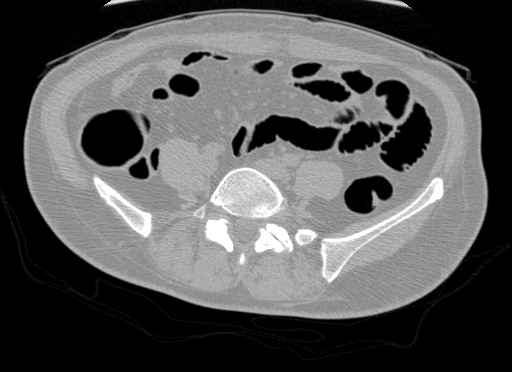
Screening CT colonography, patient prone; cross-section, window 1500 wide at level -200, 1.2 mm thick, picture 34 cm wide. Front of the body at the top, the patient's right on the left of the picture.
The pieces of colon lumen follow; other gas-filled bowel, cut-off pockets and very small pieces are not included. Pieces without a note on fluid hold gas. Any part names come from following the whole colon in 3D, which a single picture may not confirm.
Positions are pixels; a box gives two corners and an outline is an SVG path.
The slice lies about 2 cm below the top of the iliac crests. Colon lumen: 2 pieces.
| Part | Side | Place | Width |
| --- | --- | --- | --- |
| cecum | on the patient's right | x1=82 y1=110 x2=142 y2=165 | 3.5 cm |
| sigmoid-descending junction | on the patient's left | outline M375 176L382 177L389 183L391 187L390 195L383 199L379 197L374 189H372L370 191L371 209L369 211L360 212L351 209L345 200L347 189L356 180Z | 1.7 cm |
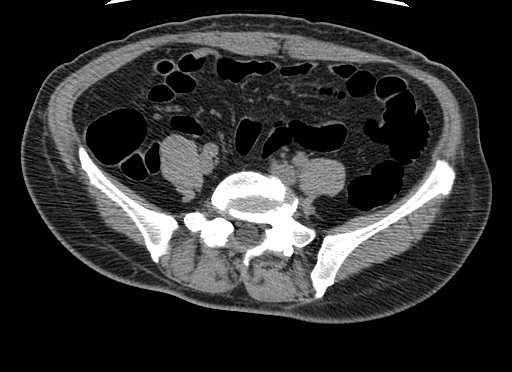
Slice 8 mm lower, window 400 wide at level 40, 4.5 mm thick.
Colon lumen: 2 pieces.
| Part | Side | Place | Width |
| --- | --- | --- | --- |
| cecum | on the patient's right | x1=88 y1=110 x2=144 y2=162 | 2.8 cm |
| sigmoid-descending junction | on the patient's left | outline M382 166H391L396 169L391 168L390 171L395 177L400 179L399 188L394 190L390 198L382 203L367 208L358 206L353 202L349 194L350 185L363 177L371 178L374 170Z | 2.0 cm |
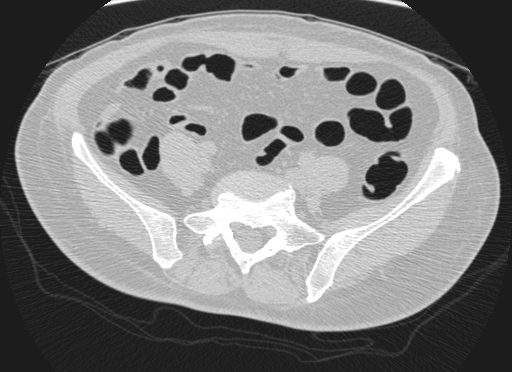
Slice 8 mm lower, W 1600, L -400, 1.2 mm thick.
The open lumen of the colon shows in 2 places.
| Part | Side | Place | Width |
| --- | --- | --- | --- |
| cecum | on the patient's right | outline M121 120L128 123L130 130L129 135L123 143L113 139L111 141L112 150L110 153H107L103 151V149L99 146L98 141L96 140V135L99 132L108 134V128L111 124L117 123Z | 1.2 cm |
| sigmoid-descending junction | on the patient's left | outline M382 156H388L396 162H403L406 166V172L388 195L380 198H370L372 197L365 195L363 187L372 194L375 191V186L366 180V175L373 165L379 163V159Z | 1.9 cm |